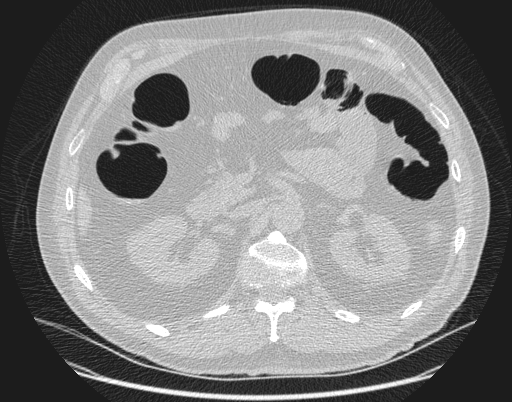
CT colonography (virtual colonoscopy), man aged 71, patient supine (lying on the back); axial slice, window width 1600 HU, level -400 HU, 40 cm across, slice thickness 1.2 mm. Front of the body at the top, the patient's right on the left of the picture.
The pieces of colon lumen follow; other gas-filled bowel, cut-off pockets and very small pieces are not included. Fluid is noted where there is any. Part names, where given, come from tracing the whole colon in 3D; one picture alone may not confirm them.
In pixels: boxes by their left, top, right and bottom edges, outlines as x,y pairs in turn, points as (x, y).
Level: about 11 cm above the iliac crests. Colon lumen: 5 pieces.
1. Right colic (hepatic) flexure, on the patient's right: (l=97, t=143, r=166, b=197); 3.8 cm wide.
2. Right colic (hepatic) flexure, on the patient's right: (l=115, t=130, r=135, b=139); 0.7 cm wide.
3. Transverse colon near the right colic (hepatic) flexure, on the patient's right: (l=133, t=74, r=188, b=126); 3.9 cm wide.
4. Transverse colon, near the midline: (l=252, t=54, r=319, b=104); 3.4 cm wide.
5. Descending colon, on the patient's left: outline (374,94,405,101,436,131,439,138,436,142,446,153,447,177,430,197,423,199,403,194,389,181,388,172,396,159,402,160,403,169,414,161,424,167,430,162,417,148,405,142,406,134,398,135,393,118,388,122,381,121,370,112,366,99); 2.5 cm wide.
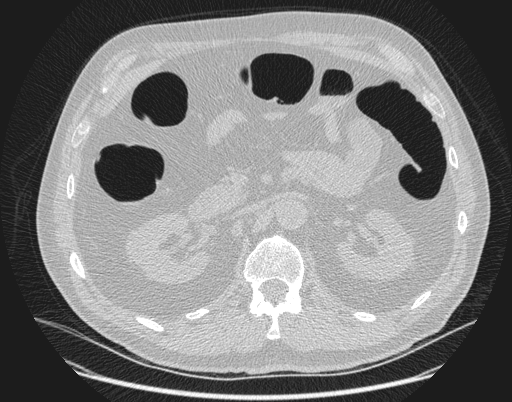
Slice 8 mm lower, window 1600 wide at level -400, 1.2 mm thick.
4 separate pieces of colon lumen.
1. Ascending colon near the right colic (hepatic) flexure, on the patient's right: (l=95, t=144, r=163, b=200); 4.2 cm wide.
2. Transverse colon near the right colic (hepatic) flexure, on the patient's right: (l=132, t=72, r=187, b=125); 3.7 cm wide.
3. Transverse colon, near the midline: (l=251, t=54, r=312, b=103); 3.5 cm wide.
4. Descending colon, on the patient's left: outline (389,82,408,91,428,111,440,133,445,168,432,197,416,197,405,189,399,179,402,168,411,165,417,173,422,168,391,130,364,113,356,102,362,90); 3.3 cm wide; gas-filled; some tagged residue lies along the wall.
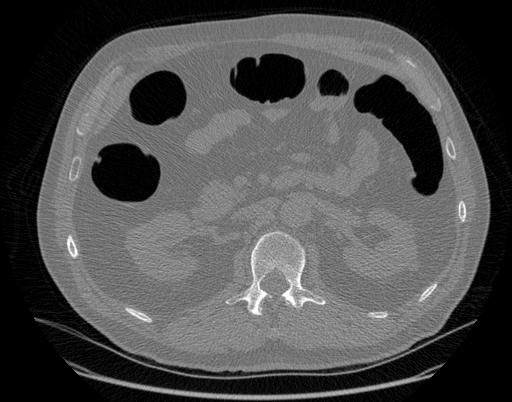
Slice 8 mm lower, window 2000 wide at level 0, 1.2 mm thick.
Colon lumen: 4 pieces.
1. Ascending colon near the right colic (hepatic) flexure, on the patient's right: (l=92, t=144, r=159, b=200); 4.2 cm wide.
2. Transverse colon near the right colic (hepatic) flexure, on the patient's right: (l=130, t=71, r=185, b=124); 3.6 cm wide.
3. Transverse colon, near the midline: (l=231, t=54, r=304, b=102); 3.4 cm wide.
4. Descending colon, on the patient's left: outline (384,75,403,85,426,110,435,127,442,172,432,193,419,192,413,185,417,173,412,161,403,144,383,124,384,118,370,110,361,112,355,105,356,92); 3.2 cm wide.